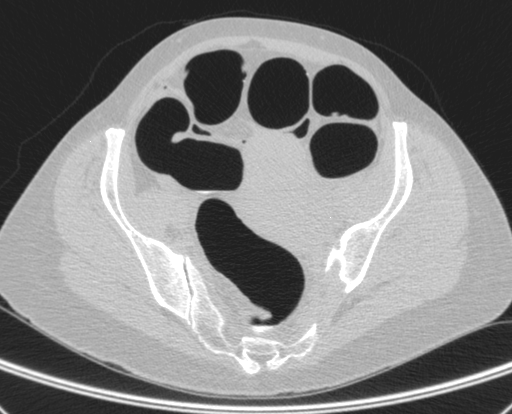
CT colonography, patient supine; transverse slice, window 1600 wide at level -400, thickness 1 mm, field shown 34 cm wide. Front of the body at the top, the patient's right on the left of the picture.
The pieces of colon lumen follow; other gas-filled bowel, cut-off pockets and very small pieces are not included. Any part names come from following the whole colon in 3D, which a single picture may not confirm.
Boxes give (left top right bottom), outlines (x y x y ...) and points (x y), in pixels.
The slice lies about 7 cm below the top of the iliac crests. 6 separate pieces of colon lumen.
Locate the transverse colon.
Near the midline, (185 51 245 123), 3.6 cm wide, no fluid; near the midline, (248 58 307 127), 3.9 cm wide, no fluid.
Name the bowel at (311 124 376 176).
Sigmoid colon, 3.4 cm wide, no fluid.
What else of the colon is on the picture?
Sigmoid colon, on the patient's right, outline (165 98 179 102 188 117 186 128 175 131 170 142 190 139 236 150 242 165 236 187 191 188 142 160 136 142 138 127 152 107), 3.1 cm wide, filled with gas.
Sigmoid colon near the rectum, across the midline, outline (210 199 225 203 252 233 283 249 298 263 302 289 292 309 276 323 266 323 273 317 271 311 253 302 206 254 196 224 201 205), 4.0 cm wide, no fluid.
Sigmoid colon near the descending colon, on the patient's left, (313 65 377 118), 3.0 cm wide, gas only.